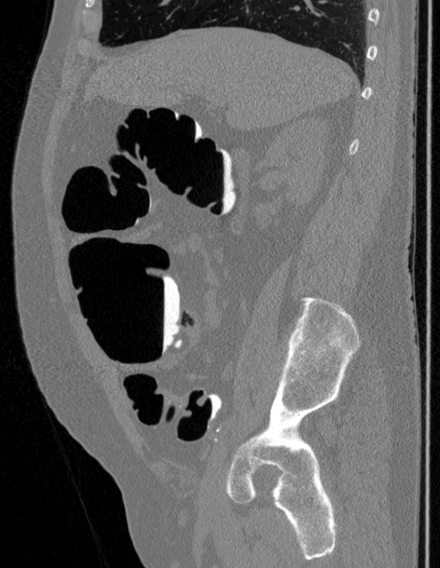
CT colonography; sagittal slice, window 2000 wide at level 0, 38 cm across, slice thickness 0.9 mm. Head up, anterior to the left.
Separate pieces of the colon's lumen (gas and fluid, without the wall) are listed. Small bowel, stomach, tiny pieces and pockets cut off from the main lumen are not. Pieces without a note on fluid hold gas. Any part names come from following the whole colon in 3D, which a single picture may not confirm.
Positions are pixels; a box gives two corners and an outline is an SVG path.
Position: supine (lying on the back), as the fluid layers on the back side.
The plane lies 7 cm right of the midline. 5 separate pieces of colon lumen.
| Part | Place | Width | Content |
| --- | --- | --- | --- |
| loop of colon | x1=62 y1=156 x2=148 y2=232 | 4.3 cm | gas-filled; some tagged residue lies along the wall |
| loop of colon | x1=69 y1=237 x2=181 y2=362 | 7.5 cm | about 10% fluid, tagged (970 HU), up to 18 mm deep, fluid at x1=161 y1=277 x2=181 y2=349 |
| loop of colon | outline M158 108L170 110L177 121L181 115L196 121L201 135L193 141L209 139L217 153L223 150L230 156L235 193L231 209L213 212L218 197L205 206L197 205L187 196L192 185L186 186L182 194L173 192L160 180L156 168L148 167L147 156L141 158L137 141L133 146L135 156L120 148L117 134L121 126L129 127L125 121L132 111L143 110L148 119L149 113Z | 4.3 cm | about 10% fluid, tagged bright, near 800 HU, up to 15 mm deep, fluid at x1=194 y1=121 x2=201 y2=138 and x1=219 y1=150 x2=235 y2=212 |
| loop of colon | x1=124 y1=374 x2=162 y2=424 | 2.3 cm | gas |
| loop of colon | outline M195 391H201L206 395L217 396L220 399L221 405L213 418H207L205 430L199 438L182 439L178 437V427L181 419L189 418L192 415V411L186 409L189 405L190 396Z | 2.2 cm | fluid fills about 20%, tagged (990 HU), fluid at x1=203 y1=394 x2=221 y2=418 |